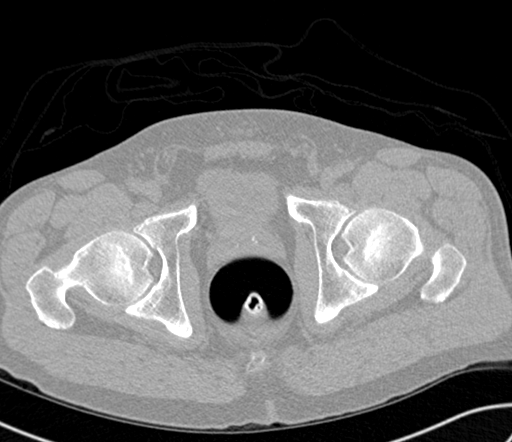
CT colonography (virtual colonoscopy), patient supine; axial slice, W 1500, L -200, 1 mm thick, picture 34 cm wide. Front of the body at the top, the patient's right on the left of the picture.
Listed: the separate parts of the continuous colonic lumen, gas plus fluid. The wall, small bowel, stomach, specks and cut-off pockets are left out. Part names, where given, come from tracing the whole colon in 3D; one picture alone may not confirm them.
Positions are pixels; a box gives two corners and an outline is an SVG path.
Height: about 15 cm below the iliac crests. One piece of colon lumen.
1. Rectum, near the midline: x1=210 y1=259 x2=292 y2=321; 2.5 cm wide; gas, with bright residue at its wall.